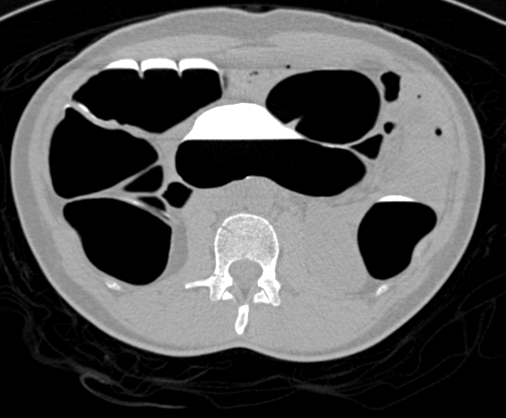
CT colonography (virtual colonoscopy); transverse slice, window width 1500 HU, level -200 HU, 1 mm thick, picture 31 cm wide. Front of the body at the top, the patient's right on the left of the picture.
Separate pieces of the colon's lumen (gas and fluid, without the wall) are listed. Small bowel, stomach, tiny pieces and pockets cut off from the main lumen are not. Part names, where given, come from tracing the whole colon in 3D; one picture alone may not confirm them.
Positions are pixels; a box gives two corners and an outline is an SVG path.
The fluid lies against the front wall of the bowel, so the patient is prone.
Height: about 9 cm above the iliac crests. The open lumen of the colon shows in 7 places.
Colonic loop, on the patient's right, at outline M68 108L98 127L121 130L144 140L155 151L156 159L108 187L71 197L58 194L50 170V147L54 131Z: 4.2 cm wide, gas only. Colonic loop, on the patient's right, at x1=64 y1=199 x2=170 y2=284: 4.4 cm wide, gas-filled, no fluid. Colonic loop, on the patient's right, at x1=73 y1=59 x2=221 y2=132: 4.2 cm wide, about 15% fluid, tagged bright, near 830 HU, up to 10 mm deep, fluid at x1=105 y1=59 x2=217 y2=75. Colonic loop, on the patient's right, at outline M157 166L161 168L162 176L160 185L156 189H125L126 186L152 168Z: 1.2 cm wide, filled with gas. Colonic loop, on the patient's right, at x1=140 y1=197 x2=163 y2=209: 0.5 cm wide, filled with gas. Colonic loop, across the midline, at x1=176 y1=70 x2=378 y2=195: 4.5 cm wide, fluid fills about 20%, contrast-tagged, about 880 HU, up to 24 mm deep, fluid at x1=183 y1=103 x2=300 y2=141. Colonic loop, on the patient's left, at x1=358 y1=196 x2=435 y2=278: 3.5 cm wide, 5% of it is fluid, tagged (910 HU), up to 4 mm deep, fluid at x1=378 y1=196 x2=416 y2=202.